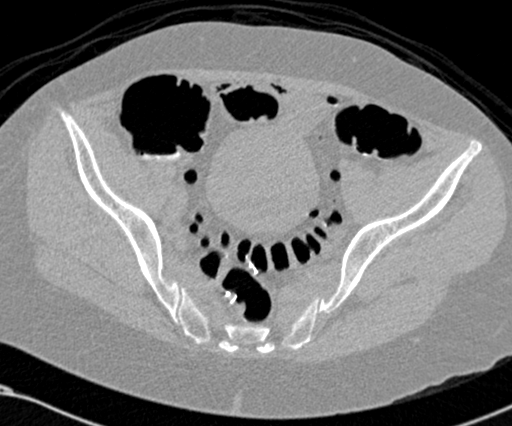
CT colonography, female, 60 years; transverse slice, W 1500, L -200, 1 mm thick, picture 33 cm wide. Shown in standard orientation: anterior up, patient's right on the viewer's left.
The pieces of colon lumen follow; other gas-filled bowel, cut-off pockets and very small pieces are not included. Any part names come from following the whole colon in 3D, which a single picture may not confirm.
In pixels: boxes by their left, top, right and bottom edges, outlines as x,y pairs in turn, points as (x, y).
Position: supine (face up), as the fluid layers on the back side.
Height: about 8 cm below the iliac crests. The open lumen of the colon shows in 9 places.
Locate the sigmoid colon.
On the patient's right, (l=201, t=252, r=219, b=276), 1.1 cm wide, gas-filled, no fluid; near the midline, outline (247,86,251,87,253,91,266,94,275,100,277,107,273,117,268,117,264,113,256,118,251,115,248,119,241,120,236,118,228,110,221,94,226,96,239,89,245,89), 1.9 cm wide, gas only; near the midline, outline (233,269,246,272,267,293,270,305,268,312,257,322,252,322,251,319,246,317,246,302,243,299,240,301,237,300,238,295,235,289,226,288,223,285,227,275), 1.5 cm wide, gas-filled; some tagged residue lies along the wall; near the midline, (l=238, t=240, r=249, b=261), 0.6 cm wide, no fluid; near the midline, (l=251, t=245, r=266, b=270), 0.9 cm wide, gas, with bright residue at its wall; near the midline, (l=271, t=243, r=288, b=269), 0.9 cm wide, filled with gas; on the patient's left, outline (308,235,311,236,317,242,319,245,319,250,316,253,315,250,309,246,308,258,305,261,300,261,294,251,292,241,294,239,298,239,307,247,309,245,307,240), 0.9 cm wide, gas only; on the patient's left, (l=336, t=105, r=420, b=157), 2.6 cm wide, gas-filled, no fluid.
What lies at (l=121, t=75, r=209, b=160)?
Cecum, 4.2 cm wide, about 5% fluid, tagged (290 HU), up to 6 mm deep, fluid at (l=139, t=151, r=178, b=160).